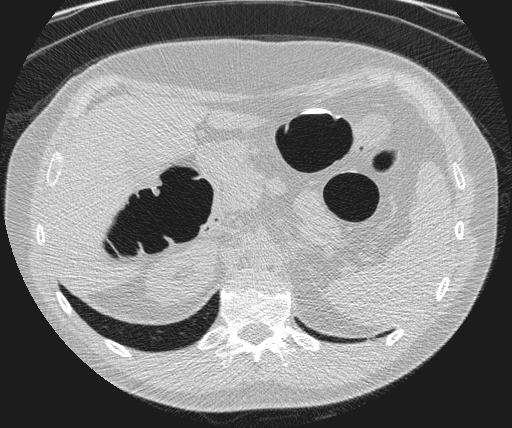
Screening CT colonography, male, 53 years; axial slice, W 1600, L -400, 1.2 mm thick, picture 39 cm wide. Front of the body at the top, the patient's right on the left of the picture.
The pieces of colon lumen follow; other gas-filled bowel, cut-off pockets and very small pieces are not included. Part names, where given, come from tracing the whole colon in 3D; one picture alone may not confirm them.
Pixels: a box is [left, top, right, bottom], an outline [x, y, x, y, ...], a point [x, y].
Position: prone (face down), as the fluid layers on the front side.
The slice lies about 15 cm above the top of the iliac crests. The open lumen of the colon shows in 4 places.
1. Loop of colon, on the patient's right: outline [175, 167, 195, 171, 192, 180, 204, 179, 210, 185, 212, 199, 206, 220, 198, 226, 196, 235, 185, 241, 175, 242, 163, 234, 167, 245, 161, 250, 148, 253, 137, 240, 136, 253, 119, 252, 108, 235, 118, 223, 120, 211, 129, 205, 133, 194, 139, 199, 141, 190, 149, 189, 157, 197, 161, 192, 157, 187, 163, 184, 161, 175]; 4.0 cm wide; gas-filled, no fluid.
2. Loop of colon, on the patient's left: [276, 108, 351, 172]; 4.3 cm wide; about 5% fluid, contrast-tagged, about 1330 HU, up to 6 mm deep, fluid at [302, 108, 330, 115].
3. Loop of colon, on the patient's left: [323, 173, 378, 221]; 3.6 cm wide; gas only.
4. Loop of colon, on the patient's left: [374, 152, 391, 169]; 1.2 cm wide; gas-filled, no fluid.